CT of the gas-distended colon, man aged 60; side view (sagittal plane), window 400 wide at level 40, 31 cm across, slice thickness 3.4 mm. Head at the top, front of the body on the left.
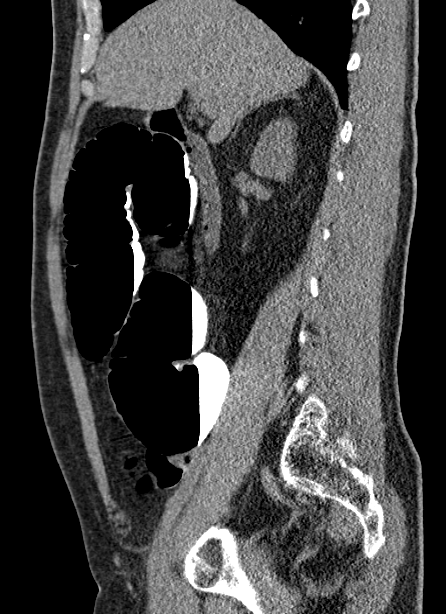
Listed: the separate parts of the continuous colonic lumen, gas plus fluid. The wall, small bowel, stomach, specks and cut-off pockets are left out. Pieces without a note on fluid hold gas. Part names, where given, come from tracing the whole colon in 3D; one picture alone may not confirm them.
Pixels: a box is [left, top, right, bottom], an outline [x, y, x, y, ...], a point [x, y].
The fluid lies against the back wall of the bowel, so the patient is supine (lying on the back).
The plane lies 5 cm right of the midline. Colon lumen: 2 pieces.
Transverse colon running into the hepatic flexure at outline [117, 125, 148, 133, 151, 144, 156, 135, 174, 141, 187, 156, 196, 192, 185, 229, 163, 235, 181, 218, 144, 230, 134, 213, 135, 183, 124, 184, 121, 220, 137, 232, 142, 273, 120, 325, 107, 335, 105, 352, 86, 356, 69, 301, 68, 268, 76, 271, 81, 263, 67, 255, 73, 240, 64, 231, 72, 214, 65, 196, 71, 172, 78, 172, 79, 153]: 4.2 cm wide, 5% of it is fluid, contrast-tagged, about 1100 HU, fluid at [182, 154, 196, 216] and [127, 223, 143, 293]. Stretch from the ascending colon to the cecum at [110, 273, 229, 452]: 5.4 cm wide, 20% of it is fluid, tagged (910 HU), up to 25 mm deep, fluid at [190, 288, 205, 353] and [194, 364, 229, 444].